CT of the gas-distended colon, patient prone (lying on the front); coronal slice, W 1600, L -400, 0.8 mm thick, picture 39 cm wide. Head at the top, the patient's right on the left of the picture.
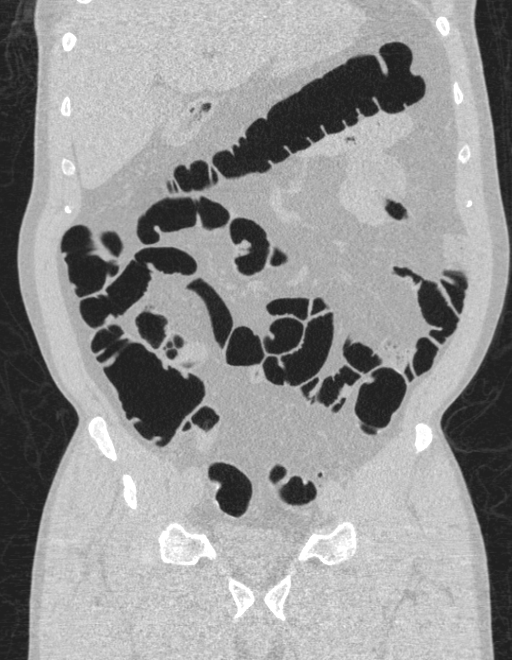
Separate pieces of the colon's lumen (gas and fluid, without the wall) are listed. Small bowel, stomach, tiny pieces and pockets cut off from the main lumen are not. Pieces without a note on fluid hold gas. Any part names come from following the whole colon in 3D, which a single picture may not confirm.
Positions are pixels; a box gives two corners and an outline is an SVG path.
Colon lumen: 9 pieces.
1. Transverse colon, on the patient's right: outline M75 226H82L88 231L87 246L91 248L86 253L88 256H96L106 263L117 266L114 274L106 272L99 289L81 296L76 292L78 286L70 279L69 265L65 259L68 253L62 250L65 233Z; 2.5 cm wide.
2. Cecum, on the patient's right: outline M112 326L121 331L117 341L139 344L154 354L163 369L169 367L183 379L191 375L202 383L201 399L163 445L157 443L162 436L148 438L135 427L142 420L127 417L118 389L105 373L104 369L115 362L119 352L116 350L100 361L97 358L107 348H92L96 334L102 330L110 332Z; 4.4 cm wide.
3. Transverse colon, on the patient's right: outline M108 232L113 233L120 242V248L117 255L114 254L103 241L104 235H106Z; 1.0 cm wide.
4. Transverse colon, on the patient's right: x1=175 y1=161 x2=208 y2=190; 1.6 cm wide.
5. Sigmoid colon, near the midline: x1=209 y1=464 x2=250 y2=516; 2.3 cm wide.
6. Left colic (splenic) flexure running into the transverse colon, on the patient's left: outline M393 42L407 47L408 70L423 82L416 101L387 111L372 96L373 114L355 107L356 121L342 119L343 128L331 133L321 123L322 137L306 136L309 144L294 152L283 144L288 154L267 159L263 171L226 176L215 165V155L234 156V145L247 138L254 122L266 121L275 105L349 59L373 56L387 76L380 49Z; 3.5 cm wide.
7. Sigmoid colon, near the midline: x1=271 y1=467 x2=284 y2=481; 0.8 cm wide.
8. Sigmoid colon, on the patient's left: x1=282 y1=476 x2=315 y2=503; 1.6 cm wide.
9. Sigmoid-descending junction, on the patient's left: x1=355 y1=368 x2=405 y2=427; 2.8 cm wide.